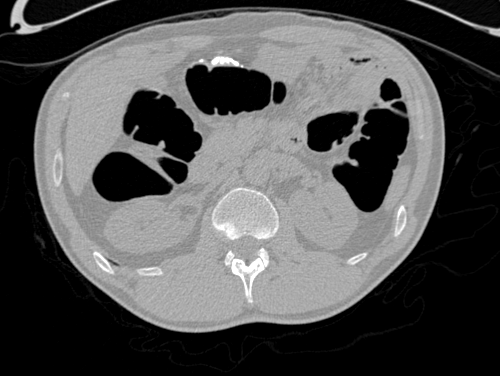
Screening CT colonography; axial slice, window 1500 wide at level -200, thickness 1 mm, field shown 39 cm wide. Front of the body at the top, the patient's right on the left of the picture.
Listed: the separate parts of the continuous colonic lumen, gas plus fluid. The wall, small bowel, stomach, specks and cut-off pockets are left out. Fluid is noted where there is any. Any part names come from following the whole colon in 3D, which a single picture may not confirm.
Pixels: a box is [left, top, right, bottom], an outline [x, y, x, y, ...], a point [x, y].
Patient prone (lying on the front): fluid settles along the anterior wall.
Level: about 9 cm above the top of the iliac crests. 7 separate pieces of colon lumen.
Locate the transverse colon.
Transverse colon running into the hepatic flexure, on the patient's right, outline [140, 91, 157, 93, 153, 98, 156, 100, 164, 95, 169, 97, 174, 102, 173, 107, 180, 109, 190, 119, 192, 130, 201, 138, 190, 160, 186, 161, 164, 150, 166, 143, 163, 139, 157, 144, 135, 139, 138, 124, 129, 133, 124, 130, 128, 106, 135, 93], 3.1 cm wide; near the midline, [186, 56, 270, 114], 3.9 cm wide, fluid fills about 10%, tagged bright, near 580 HU, up to 11 mm deep, fluid at [194, 56, 243, 69]; on the patient's left, [273, 82, 285, 102], 0.9 cm wide.
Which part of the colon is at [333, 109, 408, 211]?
Descending colon, 3.1 cm wide.
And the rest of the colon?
Ascending colon near the hepatic flexure, on the patient's right, [93, 152, 171, 200], 3.7 cm wide.
Hepatic flexure, on the patient's right, outline [162, 158, 167, 158, 184, 164, 186, 166, 185, 178, 180, 182, 175, 181, 162, 167, 160, 162, 163, 159], 1.4 cm wide.
Descending colon, on the patient's left, [392, 102, 405, 112], 0.6 cm wide.